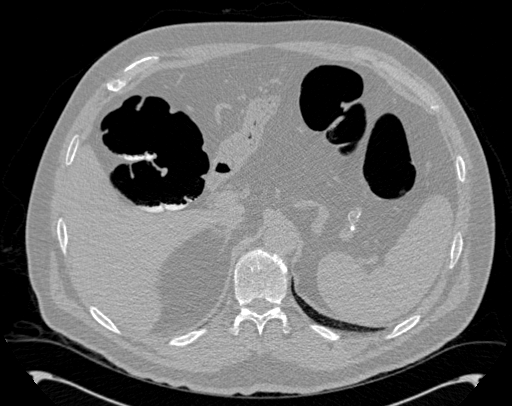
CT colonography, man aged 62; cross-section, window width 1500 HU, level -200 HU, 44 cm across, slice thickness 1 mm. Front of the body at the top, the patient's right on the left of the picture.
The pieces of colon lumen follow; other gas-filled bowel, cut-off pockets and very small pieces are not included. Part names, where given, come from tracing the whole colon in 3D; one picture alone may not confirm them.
Boxes give (left top right bottom), outlines (x y x y ...) and points (x y), in pixels.
Patient supine (lying on the back): fluid settles along the posterior wall.
The slice lies about 17 cm above the top of the iliac crests. The open lumen of the colon shows in 3 places.
1. Hepatic flexure running into the ascending colon, on the patient's right: (101 96 208 211); 4.1 cm wide; under 5% fluid, tagged (370 HU), up to 9 mm deep, fluid at (141 202 184 211).
2. Transverse colon near the splenic flexure, on the patient's left: (300 66 365 152); 3.7 cm wide; gas only.
3. Descending colon near the splenic flexure, on the patient's left: (363 114 415 198); 4.0 cm wide; filled with gas.